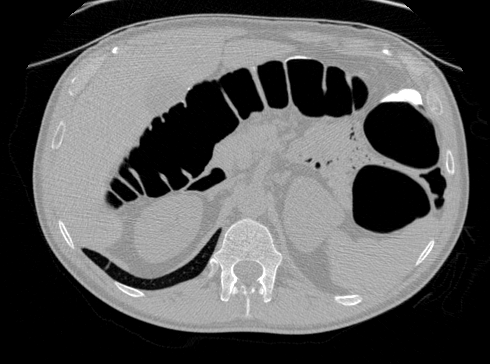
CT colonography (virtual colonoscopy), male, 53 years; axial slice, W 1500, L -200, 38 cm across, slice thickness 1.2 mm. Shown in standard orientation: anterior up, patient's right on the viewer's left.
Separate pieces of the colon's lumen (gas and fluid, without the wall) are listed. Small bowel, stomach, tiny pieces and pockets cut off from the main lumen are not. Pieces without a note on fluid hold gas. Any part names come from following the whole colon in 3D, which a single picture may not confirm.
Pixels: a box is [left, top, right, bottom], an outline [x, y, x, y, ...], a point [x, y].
Position: prone, as the fluid layers on the front side.
Level: about 13 cm above the iliac crests. 7 separate pieces of colon lumen.
Colonic loop, on the patient's right, at [108, 192, 121, 206]: 0.6 cm wide. Colonic loop, on the patient's right, at outline [114, 179, 117, 179, 122, 184, 125, 185, 136, 195, 136, 197, 130, 200, 125, 200, 121, 197, 111, 186]: 0.9 cm wide. Colonic loop, on the patient's right, at outline [240, 69, 248, 71, 262, 109, 252, 110, 243, 118, 223, 87, 219, 88, 238, 122, 214, 143, 203, 170, 193, 177, 181, 167, 188, 180, 177, 189, 158, 171, 169, 189, 158, 196, 147, 194, 133, 167, 128, 166, 127, 170, 142, 194, 120, 174, 125, 159, 139, 147, 146, 129, 152, 130, 155, 118, 164, 123, 163, 114, 172, 107, 179, 103, 187, 107, 186, 97, 194, 86, 218, 82]: 4.3 cm wide. Colonic loop, near the midline, at [258, 61, 287, 107]: 1.9 cm wide. Colonic loop, on the patient's left, at [287, 60, 367, 116]: 2.5 cm wide, gas-filled; some tagged residue lies along the wall. Colonic loop, on the patient's left, at [353, 166, 429, 232]: 4.8 cm wide. Colonic loop, on the patient's left, at [364, 89, 438, 167]: 4.4 cm wide, about 10% fluid, contrast-tagged, about 940 HU, up to 14 mm deep, fluid at [381, 89, 421, 106].